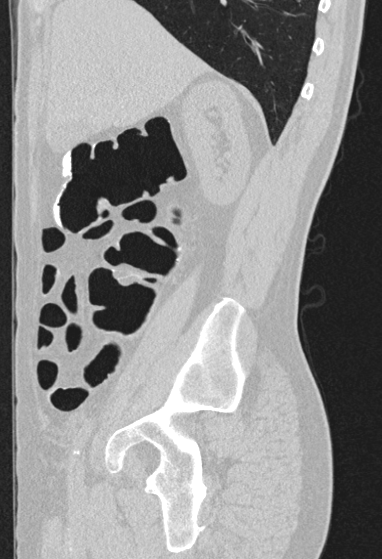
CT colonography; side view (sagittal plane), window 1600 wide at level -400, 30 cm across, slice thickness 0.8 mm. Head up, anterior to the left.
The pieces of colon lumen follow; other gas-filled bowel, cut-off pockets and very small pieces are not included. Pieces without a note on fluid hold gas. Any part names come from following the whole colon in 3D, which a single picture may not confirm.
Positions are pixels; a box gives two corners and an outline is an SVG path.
Patient prone: fluid settles along the anterior wall.
The plane lies 6 cm right of the midline. The open lumen of the colon shows in 3 places.
Transverse colon running into the hepatic flexure at outline M160 117L168 123L185 175L177 180L169 175L153 195L143 189L139 197L116 205L101 196L96 200L94 220L77 231L60 226L54 217V204L62 185L73 178L63 174L67 153L86 143L90 146L89 159L93 160L99 142L109 140L111 147L117 149L120 134L134 128L139 131L137 135L145 137L146 123Z: 4.2 cm wide, 5% of it is fluid, tagged (990 HU), up to 8 mm deep, fluid at x1=63 y1=152 x2=72 y2=175, x1=59 y1=184 x2=67 y2=192 and x1=54 y1=195 x2=63 y2=226. Cecum at x1=89 y1=268 x2=154 y2=333: 3.2 cm wide. Cecum near the ascending colon at outline M157 227L170 232L176 245L172 248L175 258L167 272L163 274L151 272L123 261L112 264L105 258L106 251L111 247L120 251V241L124 235L133 232L145 234L154 243L170 248L154 233L153 229Z: 2.5 cm wide.